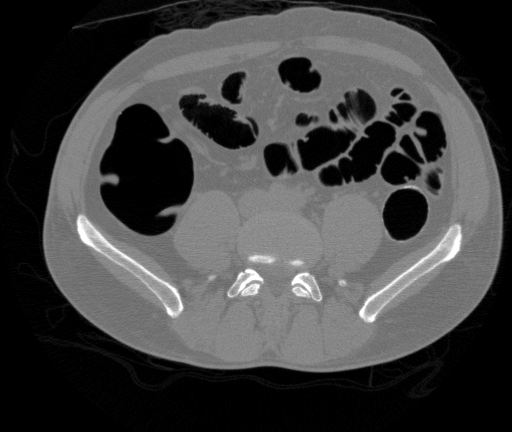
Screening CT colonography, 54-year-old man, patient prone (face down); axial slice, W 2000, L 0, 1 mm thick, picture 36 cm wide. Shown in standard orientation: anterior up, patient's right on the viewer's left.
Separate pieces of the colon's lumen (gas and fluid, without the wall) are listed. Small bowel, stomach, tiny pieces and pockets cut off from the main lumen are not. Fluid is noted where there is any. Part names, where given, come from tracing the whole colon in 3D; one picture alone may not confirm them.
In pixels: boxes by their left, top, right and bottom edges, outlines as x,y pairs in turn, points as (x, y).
The slice lies about 1 cm below the iliac crests. Colon lumen: 2 pieces.
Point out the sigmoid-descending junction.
On the patient's left, (l=383, t=189, r=426, b=238), 2.9 cm wide.
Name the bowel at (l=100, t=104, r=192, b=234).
Stretch from the ascending colon to the cecum, 4.7 cm wide.